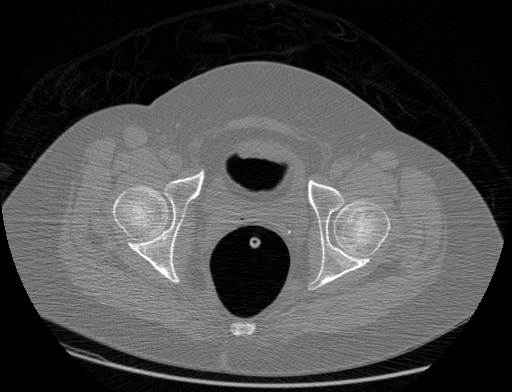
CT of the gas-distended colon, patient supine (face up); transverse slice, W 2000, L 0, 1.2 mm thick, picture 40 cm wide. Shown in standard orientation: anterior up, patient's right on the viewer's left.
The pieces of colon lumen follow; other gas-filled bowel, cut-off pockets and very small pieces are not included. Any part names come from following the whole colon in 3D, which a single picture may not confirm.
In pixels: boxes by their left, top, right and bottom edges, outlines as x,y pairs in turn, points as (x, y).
Height: about 14 cm below the iliac crests. Colon lumen: 2 pieces.
1. Rectum, near the midline: (l=210, t=226, r=289, b=316); 5.9 cm wide; gas-filled, no fluid.
2. Sigmoid colon, near the midline: (l=227, t=156, r=284, b=190); 2.4 cm wide; filled with gas.
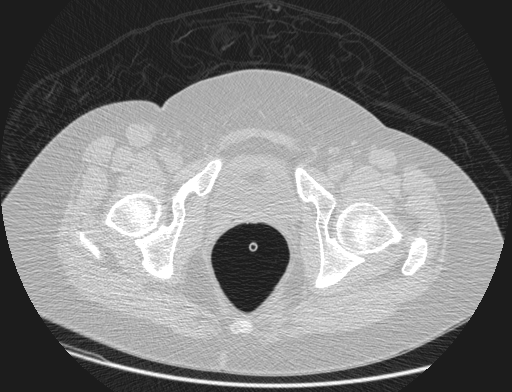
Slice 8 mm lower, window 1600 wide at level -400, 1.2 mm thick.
Colon lumen: one piece.
1. Rectum, near the midline: (l=212, t=224, r=288, b=311); 5.5 cm wide; filled with gas.
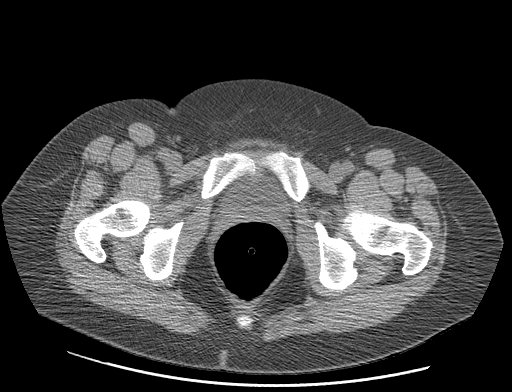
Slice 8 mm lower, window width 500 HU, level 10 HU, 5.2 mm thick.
One piece of colon lumen.
1. Rectum, near the midline: (l=216, t=224, r=286, b=297); 5.0 cm wide; no fluid.